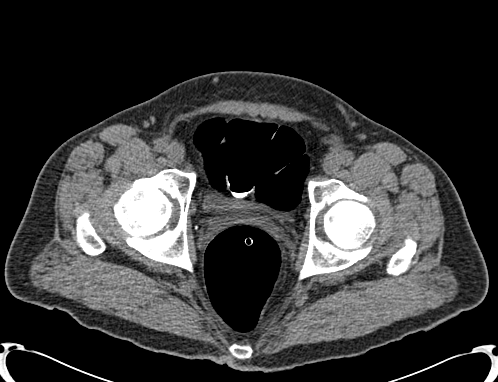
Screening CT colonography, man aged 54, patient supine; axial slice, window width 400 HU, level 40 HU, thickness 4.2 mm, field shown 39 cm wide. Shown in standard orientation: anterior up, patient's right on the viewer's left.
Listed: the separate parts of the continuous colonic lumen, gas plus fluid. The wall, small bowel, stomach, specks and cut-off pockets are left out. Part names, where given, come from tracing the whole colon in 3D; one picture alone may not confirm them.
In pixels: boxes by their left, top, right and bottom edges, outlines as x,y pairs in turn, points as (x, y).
The slice lies about 14 cm below the top of the iliac crests. The open lumen of the colon shows in 2 places.
Loop of colon, across the midline, at (l=196, t=120, r=306, b=208): 4.0 cm wide, gas, with bright residue at its wall. Loop of colon, near the midline, at (l=205, t=228, r=279, b=330): 5.7 cm wide, gas-filled, no fluid.